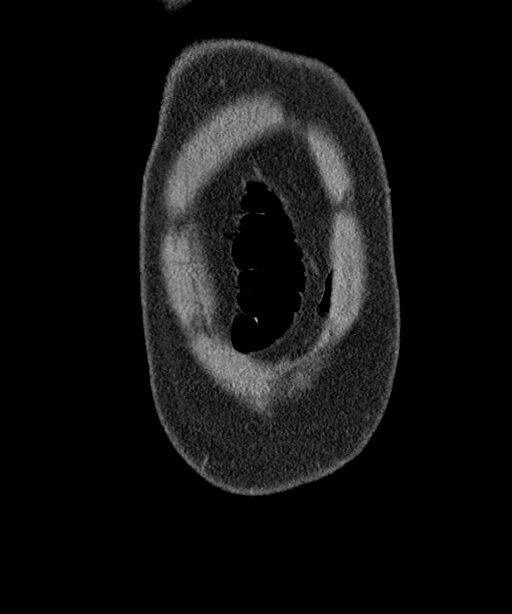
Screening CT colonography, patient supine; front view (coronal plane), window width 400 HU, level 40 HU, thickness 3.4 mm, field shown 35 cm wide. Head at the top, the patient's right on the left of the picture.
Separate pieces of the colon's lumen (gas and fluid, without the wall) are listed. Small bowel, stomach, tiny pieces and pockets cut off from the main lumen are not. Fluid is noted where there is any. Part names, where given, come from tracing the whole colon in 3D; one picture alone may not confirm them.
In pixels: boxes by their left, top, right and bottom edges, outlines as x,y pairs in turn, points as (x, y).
Colon lumen: one piece.
Transverse colon, near the midline, at outline (265,195,286,226,297,252,300,288,295,291,294,306,276,333,261,345,242,348,235,339,237,320,247,316,262,330,260,322,264,323,262,319,266,316,251,314,241,304,242,292,257,292,242,286,241,274,262,270,252,265,241,267,234,246,242,233,255,235,258,231,242,228,249,216,269,218,274,213,245,206,251,196): 3.0 cm wide.